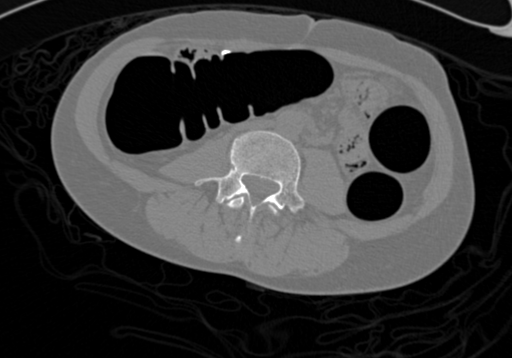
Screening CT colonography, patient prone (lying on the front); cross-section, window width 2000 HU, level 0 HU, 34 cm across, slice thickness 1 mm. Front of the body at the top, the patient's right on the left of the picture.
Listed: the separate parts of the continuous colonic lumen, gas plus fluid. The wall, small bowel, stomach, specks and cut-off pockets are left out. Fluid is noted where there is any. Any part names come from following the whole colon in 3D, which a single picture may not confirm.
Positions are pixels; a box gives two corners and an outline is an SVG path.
The slice lies about 2 cm above the iliac crests. 3 separate pieces of colon lumen.
| Part | Side | Place | Width | Content |
| --- | --- | --- | --- | --- |
| stretch from the transverse colon to the ascending colon | across the midline | outline M279 50H304L321 56L331 68V82L316 95L260 115L254 113L249 103L248 116L235 122L226 120L218 105V124L210 127L202 113L204 131L195 139L187 137L181 117V140L175 146L133 153L112 141L106 124L108 103L120 73L134 59L166 58L172 74L176 72L175 62L183 63L195 80L194 66L199 60L210 61L215 55L222 61L231 53Z | 4.8 cm | gas, with bright residue at its wall |
| descending colon | on the patient's left | x1=347 y1=172 x2=402 y2=219 | 3.1 cm | gas |
| transverse colon | on the patient's left | x1=369 y1=106 x2=429 y2=172 | 3.9 cm | gas |